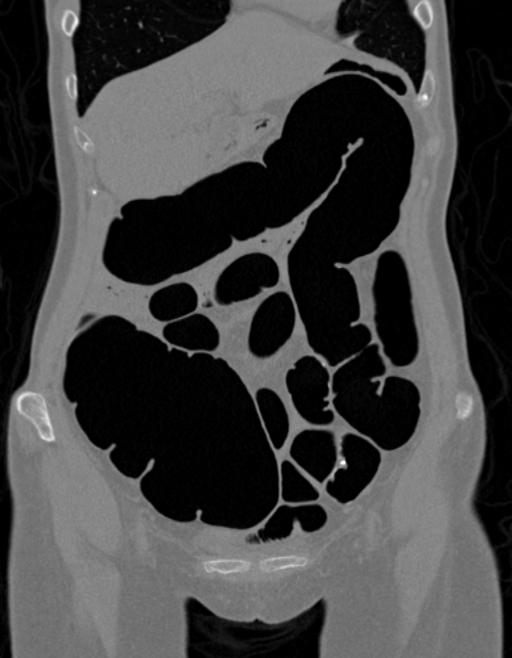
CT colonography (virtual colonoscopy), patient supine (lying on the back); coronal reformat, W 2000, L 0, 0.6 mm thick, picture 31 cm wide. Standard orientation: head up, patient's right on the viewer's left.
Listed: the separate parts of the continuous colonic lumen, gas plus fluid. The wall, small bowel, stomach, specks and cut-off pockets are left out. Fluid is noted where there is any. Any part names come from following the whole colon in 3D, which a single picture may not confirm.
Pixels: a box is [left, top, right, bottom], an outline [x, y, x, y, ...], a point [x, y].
The open lumen of the colon shows in 5 places.
1. Loop of colon, on the patient's right: outline [106, 317, 126, 320, 136, 331, 160, 340, 168, 352, 174, 348, 188, 357, 206, 353, 214, 360, 220, 359, 239, 378, 251, 398, 276, 464, 277, 499, 259, 522, 241, 528, 207, 523, 201, 519, 201, 509, 190, 520, 170, 518, 156, 509, 141, 489, 142, 478, 154, 467, 154, 458, 147, 461, 138, 476, 127, 476, 111, 459, 117, 445, 112, 442, 106, 448, 99, 447, 83, 430, 76, 414, 78, 403, 70, 400, 64, 388, 67, 355, 78, 336]; 7.1 cm wide.
2. Loop of colon, across the midline: outline [343, 75, 366, 77, 392, 97, 407, 118, 413, 144, 394, 228, 374, 250, 333, 263, 355, 286, 358, 317, 349, 326, 367, 328, 365, 346, 376, 345, 384, 368, 369, 378, 379, 382, 375, 393, 381, 396, 388, 377, 409, 381, 417, 390, 413, 431, 389, 449, 336, 409, 334, 374, 347, 359, 332, 365, 309, 343, 288, 263, 312, 211, 339, 182, 363, 137, 346, 144, 331, 182, 284, 224, 244, 239, 231, 234, 225, 249, 152, 284, 124, 280, 104, 262, 110, 226, 124, 217, 128, 202, 179, 196, 242, 163, 266, 168, 265, 152, 282, 136, 295, 102]; 4.7 cm wide; almost all gas.
3. Loop of colon, on the patient's left: [286, 356, 332, 423]; 2.3 cm wide.
4. Loop of colon, on the patient's left: outline [347, 435, 360, 437, 372, 445, 379, 454, 379, 461, 376, 471, 367, 484, 354, 498, 342, 502, 328, 492, 327, 485, 328, 482, 335, 480, 335, 474, 339, 469, 348, 468, 343, 453, 343, 441]; 1.9 cm wide.
5. Loop of colon, on the patient's left: [373, 252, 416, 365]; 2.2 cm wide.